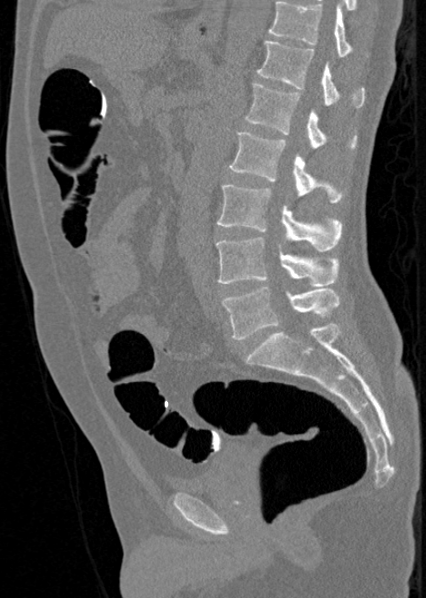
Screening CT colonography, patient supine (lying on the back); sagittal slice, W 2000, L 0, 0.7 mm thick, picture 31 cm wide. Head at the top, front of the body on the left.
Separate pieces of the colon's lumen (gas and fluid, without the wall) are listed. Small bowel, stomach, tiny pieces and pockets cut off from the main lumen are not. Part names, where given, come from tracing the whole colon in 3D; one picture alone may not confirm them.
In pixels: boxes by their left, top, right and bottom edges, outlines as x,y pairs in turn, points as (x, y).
The plane lies in the midline. Colon lumen: 4 pieces.
Transverse colon at (l=39, t=69, r=107, b=167): 4.0 cm wide, under 5% fluid, tagged (1020 HU), up to 6 mm deep, fluid at (l=99, t=94, r=107, b=116). Sigmoid colon at (l=108, t=331, r=153, b=380): 3.0 cm wide, gas only. Sigmoid colon at outline (134,382,153,383,157,393,162,396,164,411,157,424,168,414,176,412,188,429,210,432,209,449,212,450,204,459,195,462,184,456,187,430,181,434,175,446,170,447,159,441,149,429,145,430,134,422,115,394,115,386): 2.5 cm wide, gas, with bright residue at its wall. Rectum near the sigmoid colon at outline (246,380,295,386,333,404,360,434,365,453,362,475,345,487,290,503,267,521,261,479,264,458,277,445,312,440,320,429,316,424,300,433,281,430,266,434,252,421,244,432,232,434,205,420,196,410,194,395,202,385,221,382,227,389,231,382): 4.2 cm wide, filled with gas.